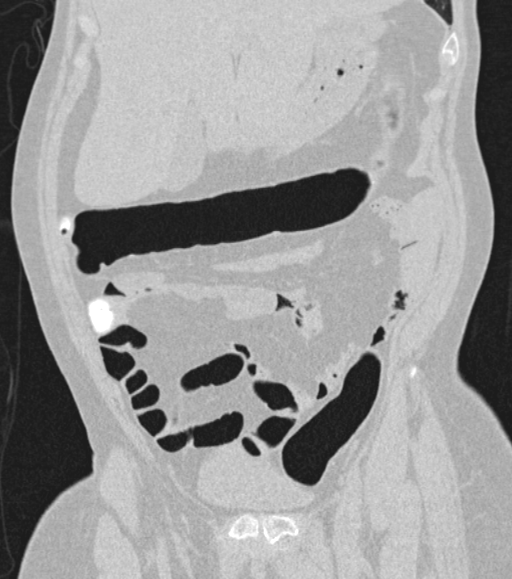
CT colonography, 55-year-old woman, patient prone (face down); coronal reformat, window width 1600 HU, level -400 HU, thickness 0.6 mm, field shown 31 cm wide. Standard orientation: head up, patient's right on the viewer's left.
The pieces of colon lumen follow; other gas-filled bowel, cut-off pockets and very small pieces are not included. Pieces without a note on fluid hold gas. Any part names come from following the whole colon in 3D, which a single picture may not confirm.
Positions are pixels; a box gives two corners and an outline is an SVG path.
The open lumen of the colon shows in 3 places.
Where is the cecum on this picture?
On the patient's right, x1=89 y1=299 x2=113 y2=331, 1.3 cm wide, fluid-filled, almost no gas, tagged bright, near 670 HU.
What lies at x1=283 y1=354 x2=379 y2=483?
Sigmoid colon, 2.7 cm wide.
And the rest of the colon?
Transverse colon, across the midline, outline M341 169L363 173L368 185L355 208L339 220L308 229L272 230L239 241L130 252L109 264L100 262L95 272H84L78 266L80 249L72 238L76 217L84 211L202 201L226 193L273 188L323 173L330 175Z, 3.1 cm wide.